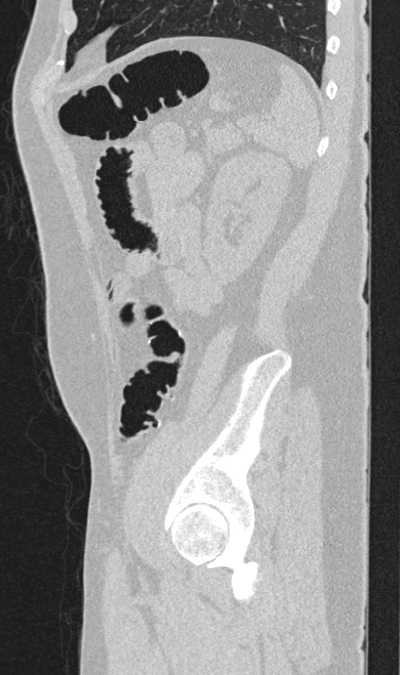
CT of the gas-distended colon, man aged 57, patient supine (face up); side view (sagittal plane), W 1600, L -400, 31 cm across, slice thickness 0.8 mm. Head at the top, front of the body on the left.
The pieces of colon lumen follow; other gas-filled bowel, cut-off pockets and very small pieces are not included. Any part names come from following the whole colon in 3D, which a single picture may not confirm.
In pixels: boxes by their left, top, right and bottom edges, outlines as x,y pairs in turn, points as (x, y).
The plane lies 8 cm left of the midline. The open lumen of the colon shows in 4 places.
1. Colonic loop: outline (174,50,180,55,191,52,203,62,208,77,200,90,187,96,177,88,180,101,168,107,164,97,159,96,161,107,155,112,144,107,143,120,134,114,133,128,122,137,110,138,108,129,104,138,97,139,63,128,59,112,80,91,85,97,91,88,103,86,114,105,122,109,121,98,109,85,112,77,118,74,128,83,123,71,129,65); 3.3 cm wide; filled with gas.
2. Colonic loop: outline (152,362,173,365,177,363,175,381,172,385,165,383,164,392,160,389,155,392,160,397,156,410,150,408,143,412,154,420,144,420,142,424,147,426,145,428,132,435,126,435,120,430,124,426,121,421,122,408,126,403,124,388,132,384,130,380,140,370,149,374,151,372,148,366); 2.3 cm wide; gas only.
3. Colonic loop: (l=146, t=306, r=161, b=319); 0.9 cm wide; no fluid.
4. Colonic loop: (l=148, t=321, r=183, b=355); 1.7 cm wide; gas-filled, no fluid.